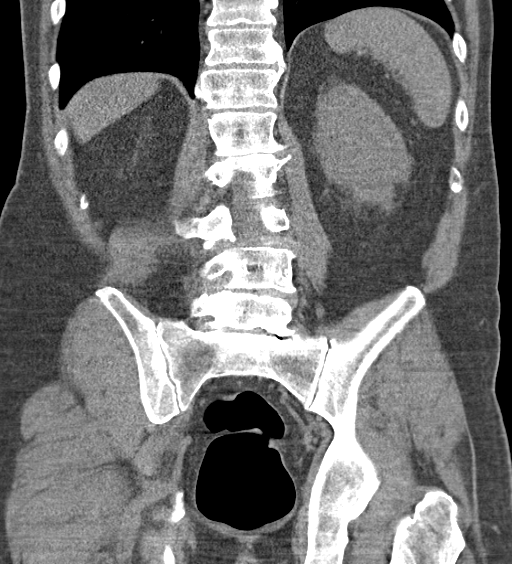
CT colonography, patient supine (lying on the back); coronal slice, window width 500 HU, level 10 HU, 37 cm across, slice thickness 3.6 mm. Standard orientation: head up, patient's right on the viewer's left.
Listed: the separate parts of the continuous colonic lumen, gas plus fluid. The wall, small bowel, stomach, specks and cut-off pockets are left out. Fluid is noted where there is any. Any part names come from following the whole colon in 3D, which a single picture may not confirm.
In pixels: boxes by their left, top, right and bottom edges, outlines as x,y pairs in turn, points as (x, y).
Colon lumen: 2 pieces.
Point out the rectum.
Near the midline, (l=197, t=434, r=294, b=528), 6.1 cm wide.
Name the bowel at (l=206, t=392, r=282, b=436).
Rectosigmoid region, 2.3 cm wide.